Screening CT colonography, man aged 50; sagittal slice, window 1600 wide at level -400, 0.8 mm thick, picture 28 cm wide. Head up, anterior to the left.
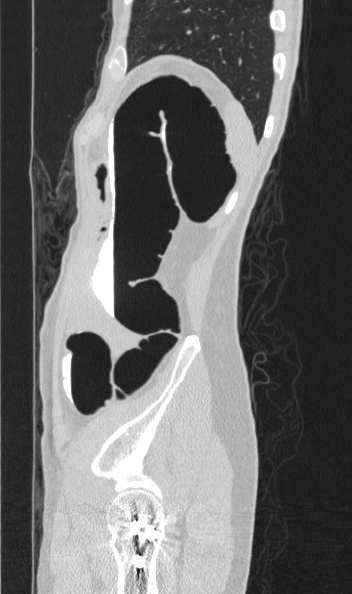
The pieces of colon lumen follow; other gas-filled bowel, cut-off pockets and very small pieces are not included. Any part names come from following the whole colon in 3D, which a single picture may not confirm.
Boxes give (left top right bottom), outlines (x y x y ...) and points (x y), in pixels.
The fluid lies against the anterior wall of the bowel, so the patient is prone (face down).
The plane lies 10 cm left of the midline. Colon lumen: 3 pieces.
1. Sigmoid colon near the descending colon: (63 333 110 414); 3.5 cm wide; about 10% fluid, tagged (1290 HU), up to 8 mm deep, fluid at (63 355 72 396).
2. Stretch from the descending colon to the transverse colon: outline (169 76 198 88 216 110 224 129 224 153 235 179 208 218 191 219 176 193 173 161 167 139 161 135 168 121 164 111 158 111 159 130 147 133 161 143 166 179 178 218 175 226 167 230 170 239 163 253 156 255 160 260 154 273 126 283 133 288 142 282 156 281 175 303 179 331 161 328 144 334 131 330 110 314 95 294 92 278 110 222 116 217 111 210 110 124 133 92); 4.7 cm wide; 10% of it is fluid, contrast-tagged, about 1270 HU, up to 19 mm deep, fluid at (108 124 115 211), (161 131 166 139) and (92 221 115 315).
3. Sigmoid-descending junction: outline (162 333 172 335 176 338 175 342 161 356 147 379 129 393 125 392 114 378 114 370 119 358 129 350 135 348 141 350 142 340 148 341 150 336); 2.7 cm wide; gas only.